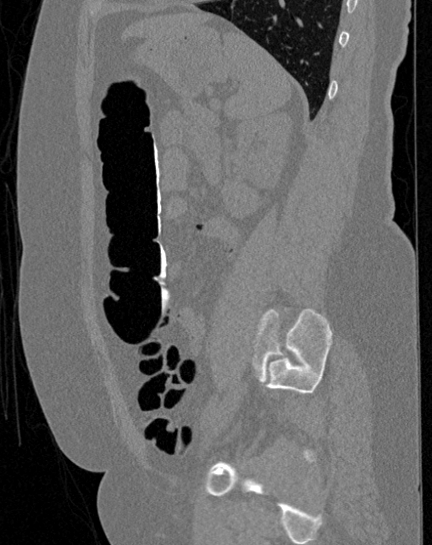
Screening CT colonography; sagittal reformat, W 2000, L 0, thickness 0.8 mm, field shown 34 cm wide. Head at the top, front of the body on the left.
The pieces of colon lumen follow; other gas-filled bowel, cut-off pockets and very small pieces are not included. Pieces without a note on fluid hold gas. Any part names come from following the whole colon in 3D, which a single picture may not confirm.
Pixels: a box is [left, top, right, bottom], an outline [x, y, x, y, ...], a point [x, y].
Position: supine (face up), as the fluid layers on the back side.
The plane lies 5 cm left of the midline. Colon lumen: 3 pieces.
Transverse colon at [97, 82, 168, 343]: 4.5 cm wide, fluid fills about 5%, contrast-tagged, about 940 HU, fluid at [153, 148, 158, 165], [155, 168, 159, 177], [156, 186, 161, 214] and [155, 247, 168, 311]. Sigmoid colon at outline [156, 419, 163, 419, 167, 421, 164, 428, 166, 431, 172, 433, 176, 429, 173, 453, 168, 453, 158, 447, 156, 445, 157, 439, 155, 436, 152, 436, 151, 438, 146, 437, 146, 428]: 1.4 cm wide. Sigmoid colon at [182, 427, 190, 444]: 0.7 cm wide.